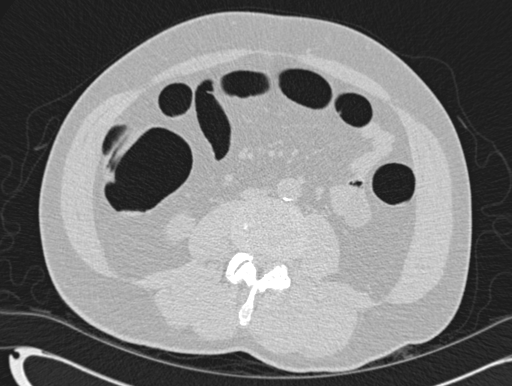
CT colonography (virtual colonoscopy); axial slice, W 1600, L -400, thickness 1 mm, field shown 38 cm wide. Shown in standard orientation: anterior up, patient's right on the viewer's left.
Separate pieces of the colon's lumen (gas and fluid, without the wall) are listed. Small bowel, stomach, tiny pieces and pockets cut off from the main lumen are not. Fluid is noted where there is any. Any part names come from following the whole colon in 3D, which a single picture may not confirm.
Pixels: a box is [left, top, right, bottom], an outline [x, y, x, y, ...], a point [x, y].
Patient supine (lying on the back): fluid settles along the posterior wall.
Level: about 3 cm above the iliac crests. The open lumen of the colon shows in 3 places.
1. Cecum-ascending junction, on the patient's right: [103, 127, 120, 152]; 0.6 cm wide.
2. Cecum-ascending junction, on the patient's right: outline [153, 128, 165, 129, 181, 138, 190, 150, 191, 166, 186, 178, 153, 206, 135, 217, 124, 217, 107, 198, 105, 188, 116, 181, 116, 167, 124, 155]; 4.6 cm wide; a little fluid, not tagged, about 10 HU, up to 7 mm deep, fluid at [118, 209, 143, 217].
3. Descending colon, on the patient's left: [373, 163, 414, 203]; 2.9 cm wide.
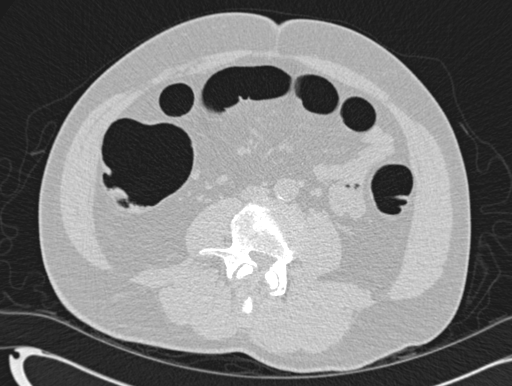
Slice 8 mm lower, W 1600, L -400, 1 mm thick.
Colon lumen: 2 pieces.
1. Cecum-ascending junction, on the patient's right: [102, 119, 192, 208]; 5.5 cm wide.
2. Descending colon, on the patient's left: [372, 165, 412, 213]; 2.3 cm wide.
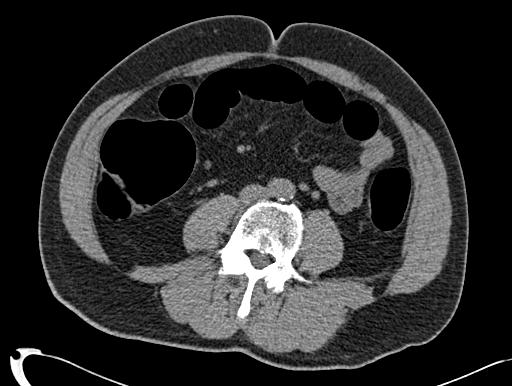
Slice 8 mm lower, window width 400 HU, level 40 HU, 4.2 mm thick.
Colon lumen: 3 pieces.
1. Cecum, on the patient's right: outline [107, 182, 126, 203, 127, 211, 124, 215, 112, 216, 109, 213, 103, 211, 101, 208, 99, 203, 98, 191, 100, 186, 106, 185]; 1.6 cm wide.
2. Cecum-ascending junction, on the patient's right: [102, 121, 194, 203]; 5.3 cm wide.
3. Descending colon, on the patient's left: [372, 170, 408, 228]; 2.6 cm wide.